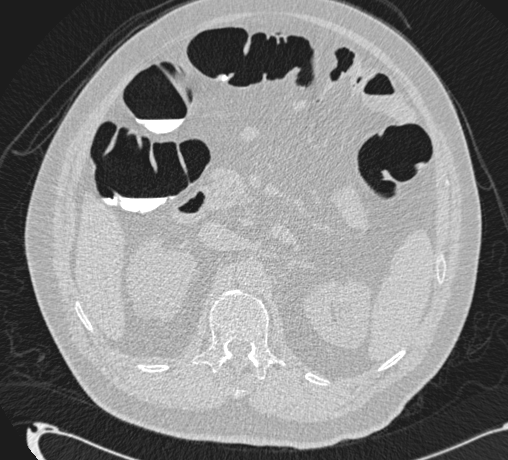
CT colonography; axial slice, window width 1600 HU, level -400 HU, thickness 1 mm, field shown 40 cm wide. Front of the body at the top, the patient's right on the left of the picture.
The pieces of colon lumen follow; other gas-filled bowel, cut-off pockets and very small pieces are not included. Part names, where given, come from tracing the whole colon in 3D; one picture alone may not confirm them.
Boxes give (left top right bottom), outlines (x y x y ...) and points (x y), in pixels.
Patient supine (lying on the back): fluid settles along the back wall.
Height: about 11 cm above the iliac crests. The open lumen of the colon shows in 6 places.
Ascending colon, on the patient's right, at outline (106 122 113 124 115 130 102 157 114 148 123 128 127 136 134 136 140 150 142 137 148 140 148 160 155 174 158 165 153 145 172 142 186 176 186 186 146 211 102 200 91 148 97 131): 4.4 cm wide, about 15% fluid, tagged (1010 HU), up to 15 mm deep, fluid at (102 193 170 211). Transverse colon, on the patient's right, at outline (153 65 169 81 186 108 178 126 161 133 139 123 124 100 126 87 140 72): 3.7 cm wide, about 15% fluid, contrast-tagged, about 1040 HU, up to 13 mm deep, fluid at (137 117 182 133). Transverse colon near the hepatic flexure, on the patient's right, at (161 63 174 72): 0.5 cm wide, gas-filled, no fluid. Ascending colon near the hepatic flexure, on the patient's right, at (180 140 209 181): 2.0 cm wide, gas only. Transverse colon, across the midline, at (188 28 312 85): 3.5 cm wide, gas-filled; some tagged residue lies along the wall. Descending colon, on the patient's left, at outline (408 124 417 125 424 131 430 141 431 154 426 161 416 162 413 165 414 174 405 180 398 180 387 169 382 169 379 172 380 179 394 184 393 193 386 196 376 191 361 174 359 152 370 138 376 134 380 138 388 127): 3.4 cm wide, no fluid.